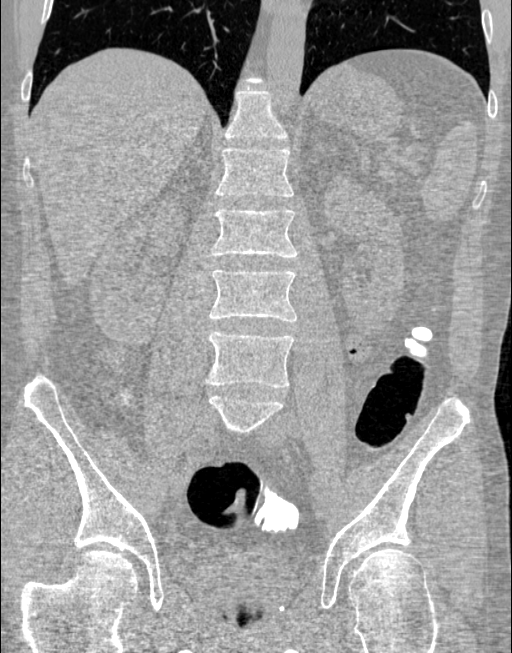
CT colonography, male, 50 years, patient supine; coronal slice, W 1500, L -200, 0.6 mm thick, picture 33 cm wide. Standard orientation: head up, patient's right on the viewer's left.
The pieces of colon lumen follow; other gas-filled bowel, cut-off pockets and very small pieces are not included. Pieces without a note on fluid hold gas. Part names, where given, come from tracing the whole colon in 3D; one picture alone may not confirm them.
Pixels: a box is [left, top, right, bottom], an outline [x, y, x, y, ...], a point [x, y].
Colon lumen: 3 pieces.
Sigmoid colon near the rectum, near the midline, at outline [226, 463, 244, 464, 257, 478, 258, 487, 266, 487, 292, 504, 300, 517, 297, 525, 282, 531, 264, 530, 256, 521, 262, 503, 254, 502, 248, 512, 248, 493, 242, 486, 236, 489, 233, 501, 220, 513, 231, 516, 230, 523, 217, 526, 201, 520, 192, 510, 187, 495, 192, 478, 202, 468, 220, 468]: 2.9 cm wide, fluid fills about 30%, tagged (1020 HU), fluid at [255, 487, 300, 531]. Junction of the sigmoid and descending colon, on the patient's left, at outline [402, 357, 410, 358, 422, 368, 421, 389, 415, 407, 412, 414, 408, 411, 404, 413, 405, 422, 396, 435, 379, 446, 371, 445, 356, 434, 360, 413, 377, 382, 382, 376, 391, 375, 394, 363]: 2.8 cm wide. Descending colon, on the patient's left, at outline [419, 327, 426, 327, 431, 333, 430, 339, 426, 341, 422, 346, 425, 350, 424, 355, 415, 354, 414, 352, 409, 350, 405, 345, 405, 341, 407, 338, 409, 338, 413, 334, 413, 331]: 1.1 cm wide, filled with fluid, tagged bright, near 1280 HU.